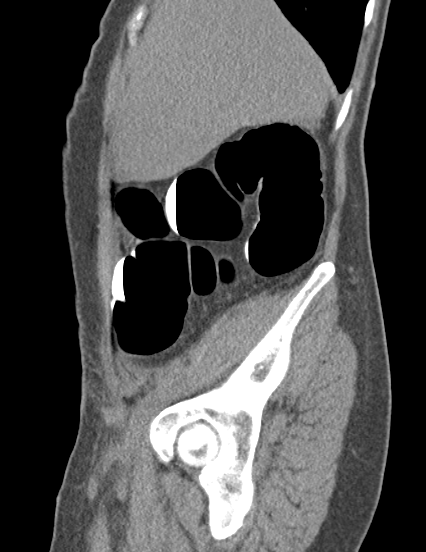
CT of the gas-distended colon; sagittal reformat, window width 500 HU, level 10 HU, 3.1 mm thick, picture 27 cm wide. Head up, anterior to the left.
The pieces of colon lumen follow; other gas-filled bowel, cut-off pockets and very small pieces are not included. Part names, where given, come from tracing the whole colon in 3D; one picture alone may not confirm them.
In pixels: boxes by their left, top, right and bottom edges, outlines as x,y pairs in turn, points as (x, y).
Position: prone, as the fluid layers on the front side.
The plane lies 9 cm right of the midline. Colon lumen: 5 pieces.
1. Colon: (l=111, t=242, r=188, b=352); 4.5 cm wide; fluid fills about 5%, tagged (1110 HU), up to 10 mm deep, fluid at (l=111, t=260, r=126, b=314).
2. Colon: (l=117, t=190, r=165, b=237); 2.3 cm wide; gas-filled, no fluid.
3. Colon: (l=166, t=170, r=238, b=237); 3.7 cm wide; fluid fills about 10%, contrast-tagged, about 1090 HU, up to 8 mm deep, fluid at (l=166, t=181, r=178, b=231).
4. Colon: (l=193, t=248, r=214, b=292); 1.3 cm wide; gas-filled, no fluid.
5. Colon: outline (275,124,299,129,316,146,322,221,308,258,285,271,267,274,254,267,249,250,250,239,262,219,260,197,265,175,256,179,251,191,245,191,234,178,238,195,218,171,217,159,226,143,240,142,245,134); 3.8 cm wide; filled with gas.